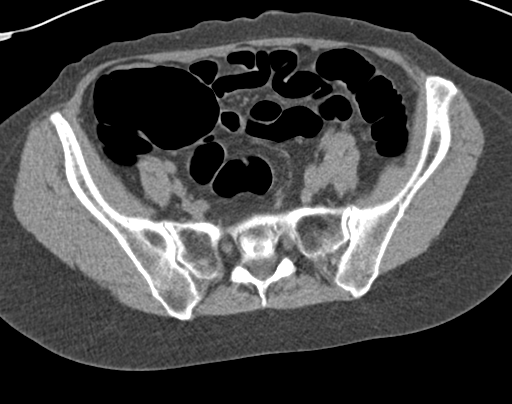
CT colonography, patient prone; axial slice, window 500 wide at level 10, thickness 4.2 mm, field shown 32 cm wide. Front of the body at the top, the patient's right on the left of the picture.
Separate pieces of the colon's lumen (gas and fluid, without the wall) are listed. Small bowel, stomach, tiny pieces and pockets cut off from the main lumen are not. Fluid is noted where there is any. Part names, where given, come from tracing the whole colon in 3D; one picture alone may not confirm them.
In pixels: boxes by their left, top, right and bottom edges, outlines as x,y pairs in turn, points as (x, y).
The slice lies about 5 cm below the iliac crests. The open lumen of the colon shows in 6 places.
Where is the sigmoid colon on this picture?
On the patient's right, (l=192, t=143, r=222, b=181), 1.4 cm wide; near the midline, (l=214, t=160, r=270, b=194), 1.6 cm wide; on the patient's left, outline (337,50,347,50,355,53,373,69,355,88,350,88,349,84,342,78,324,76,318,69,317,64,319,59,324,54), 1.8 cm wide; sigmoid colon near the descending colon, on the patient's left, outline (378,77,386,80,394,94,400,97,399,105,404,119,404,141,401,148,394,153,382,153,378,148,381,139,373,136,373,126,387,119,390,114,384,112,369,121,363,115,357,99,358,94), 2.0 cm wide.
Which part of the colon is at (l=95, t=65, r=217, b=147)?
Cecum, 4.4 cm wide, almost all gas.
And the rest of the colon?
Upper cecum or lowest ascending colon, on the patient's right, outline (100,127,121,130,124,133,144,141,149,146,145,151,142,152,136,152,116,147,102,140,99,131), 1.1 cm wide.